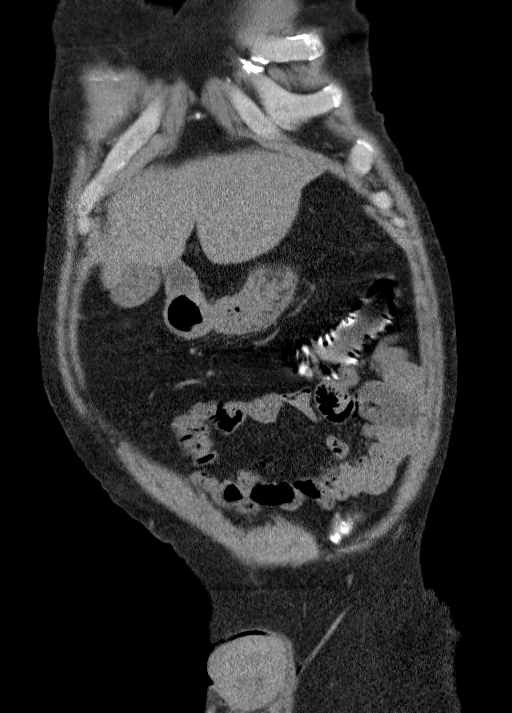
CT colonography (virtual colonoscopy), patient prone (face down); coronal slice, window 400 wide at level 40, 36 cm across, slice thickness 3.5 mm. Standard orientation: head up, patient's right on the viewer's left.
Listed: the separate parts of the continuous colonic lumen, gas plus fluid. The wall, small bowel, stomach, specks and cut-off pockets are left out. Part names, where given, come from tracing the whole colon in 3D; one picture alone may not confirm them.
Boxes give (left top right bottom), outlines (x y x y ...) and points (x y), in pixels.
The open lumen of the colon shows in one place.
1. Transverse colon near the left colic (splenic) flexure, on the patient's left: outline (376 289 386 290 390 300 390 316 385 318 387 322 383 332 366 336 364 349 352 356 355 362 338 365 334 375 324 378 300 373 295 364 307 358 306 347 310 339 330 336 340 322 353 318 351 313); 2.5 cm wide; part gas, part fluid.